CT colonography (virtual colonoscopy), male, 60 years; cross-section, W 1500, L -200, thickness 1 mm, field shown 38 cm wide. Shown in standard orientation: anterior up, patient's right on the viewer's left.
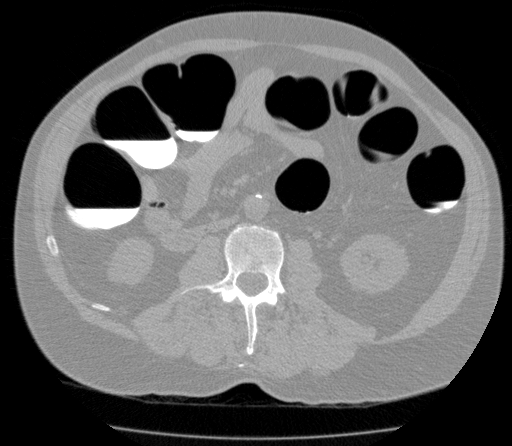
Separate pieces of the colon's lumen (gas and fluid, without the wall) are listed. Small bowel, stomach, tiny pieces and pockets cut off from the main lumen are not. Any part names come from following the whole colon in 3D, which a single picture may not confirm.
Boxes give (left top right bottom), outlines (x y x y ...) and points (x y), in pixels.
Patient supine (face up): fluid settles along the back wall.
Level: about 4 cm above the iliac crests. Colon lumen: 8 pieces.
| Part | Side | Place | Width | Content |
| --- | --- | --- | --- | --- |
| ascending colon | on the patient's right | (64 143 140 229) | 5.2 cm | about 25% fluid, tagged bright, near 1140 HU, up to 19 mm deep, fluid at (69 205 137 229) |
| transverse colon | on the patient's right | (96 86 171 168) | 4.2 cm | about 35% fluid, tagged bright, near 1170 HU, up to 24 mm deep, fluid at (107 137 171 168) |
| transverse colon | on the patient's right | (143 54 234 141) | 4.2 cm | fluid fills about 5%, tagged bright, near 1150 HU, up to 10 mm deep, fluid at (178 128 217 141) |
| sigmoid colon | on the patient's left | (266 76 329 129) | 3.5 cm | gas-filled, no fluid |
| sigmoid colon | on the patient's left | (276 159 328 211) | 3.5 cm | no fluid |
| sigmoid colon | on the patient's left | (333 71 376 114) | 1.9 cm | filled with gas |
| sigmoid colon | on the patient's left | (359 107 417 154) | 3.2 cm | gas only |
| descending colon | on the patient's left | (407 146 463 212) | 3.9 cm | about 10% fluid, tagged (540 HU), up to 10 mm deep, fluid at (425 199 457 212) |